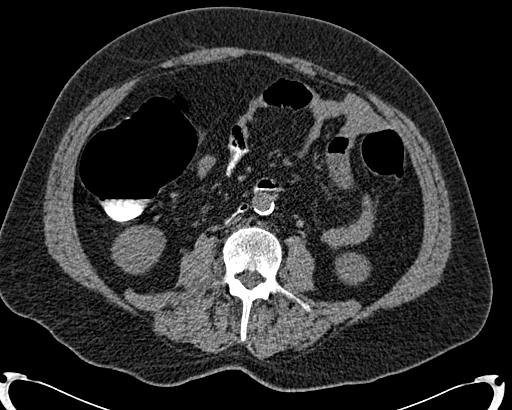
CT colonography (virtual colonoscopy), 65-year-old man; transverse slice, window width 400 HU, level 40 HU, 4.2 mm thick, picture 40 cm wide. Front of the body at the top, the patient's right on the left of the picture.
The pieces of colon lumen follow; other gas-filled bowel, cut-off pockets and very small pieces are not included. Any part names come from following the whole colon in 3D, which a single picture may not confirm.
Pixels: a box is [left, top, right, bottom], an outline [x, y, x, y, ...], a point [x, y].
The fluid lies against the posterior wall of the bowel, so the patient is supine (lying on the back).
The slice lies about 3 cm above the iliac crests. Colon lumen: 2 pieces.
| Part | Side | Place | Width | Content |
| --- | --- | --- | --- | --- |
| ascending colon near the cecum | on the patient's right | outline [154, 99, 169, 101, 190, 125, 194, 134, 192, 152, 181, 170, 157, 187, 137, 216, 120, 222, 107, 214, 101, 197, 82, 178, 83, 154, 101, 132, 115, 130, 127, 120, 133, 126, 134, 115] | 6.0 cm | fluid fills about 10%, tagged (570 HU), up to 20 mm deep, fluid at [101, 197, 149, 222] |
| descending colon | on the patient's left | [363, 131, 401, 175] | 2.9 cm | filled with gas |